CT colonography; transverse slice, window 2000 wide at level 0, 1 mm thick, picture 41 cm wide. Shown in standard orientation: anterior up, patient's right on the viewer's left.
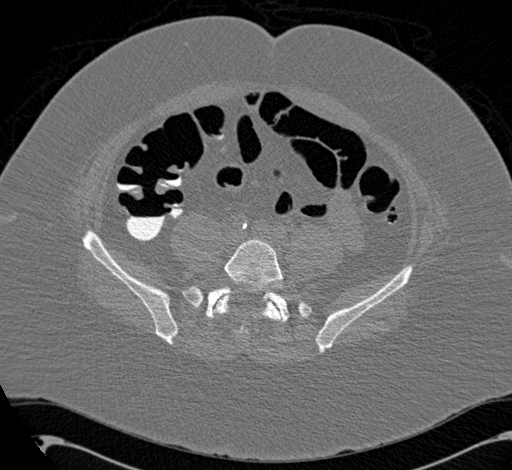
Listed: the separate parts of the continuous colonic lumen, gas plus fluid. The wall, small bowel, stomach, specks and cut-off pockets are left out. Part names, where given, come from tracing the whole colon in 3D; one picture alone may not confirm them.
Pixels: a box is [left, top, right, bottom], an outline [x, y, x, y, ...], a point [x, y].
Patient supine (lying on the back): fluid settles along the back wall.
Level: about 2 cm below the iliac crests. 3 separate pieces of colon lumen.
1. Colon, on the patient's right: outline [184, 113, 195, 124, 202, 152, 192, 166, 185, 160, 182, 167, 173, 163, 165, 169, 177, 175, 178, 185, 166, 186, 164, 177, 158, 177, 153, 185, 157, 195, 179, 191, 182, 211, 176, 217, 167, 214, 152, 238, 137, 239, 129, 231, 130, 212, 119, 196, 125, 193, 141, 200, 144, 187, 137, 183, 133, 188, 121, 189, 118, 175, 123, 167, 141, 175, 143, 167, 126, 162, 127, 155, 133, 147, 146, 151, 145, 136, 163, 129, 170, 117]; 3.3 cm wide; about 20% fluid, contrast-tagged, about 890 HU, fluid at [165, 178, 180, 186], [118, 182, 136, 189] and outline [175, 202, 179, 203, 179, 208, 182, 211, 176, 217, 167, 214, 155, 236, 147, 240, 140, 240, 130, 233, 128, 222, 130, 213, 136, 216, 159, 216, 165, 212, 171, 211, 172, 203, 174, 204].
2. Colon, on the patient's right: outline [209, 106, 217, 107, 222, 112, 222, 123, 221, 126, 218, 128, 219, 133, 220, 134, 222, 132, 224, 134, 224, 137, 221, 140, 217, 140, 214, 137, 216, 134, 215, 133, 207, 133, 194, 113, 196, 110, 200, 108]; 1.9 cm wide; 10% of it is fluid, tagged bright, near 280 HU, up to 7 mm deep, fluid at [214, 132, 224, 140].
3. Colon, on the patient's left: outline [372, 167, 380, 168, 387, 175, 391, 184, 395, 180, 398, 184, 398, 190, 385, 209, 380, 211, 373, 211, 368, 208, 368, 205, 374, 202, 376, 198, 371, 194, 363, 194, 360, 188, 360, 179, 362, 175]; 2.1 cm wide; no fluid.
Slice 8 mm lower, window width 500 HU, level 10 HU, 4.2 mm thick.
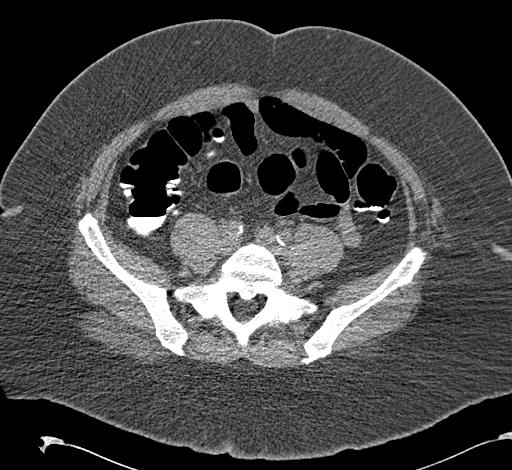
4 separate pieces of colon lumen.
1. Colon, on the patient's right: outline [161, 131, 185, 158, 183, 163, 175, 164, 178, 180, 175, 187, 181, 193, 166, 190, 165, 186, 171, 181, 166, 179, 162, 188, 164, 196, 171, 200, 175, 197, 176, 200, 164, 208, 164, 218, 158, 226, 144, 230, 128, 223, 130, 206, 136, 201, 136, 196, 125, 192, 123, 174, 127, 167, 135, 172, 140, 169, 141, 164, 132, 162, 132, 159, 148, 148, 152, 138]; 2.9 cm wide; 20% of it is fluid, contrast-tagged, about 850 HU, up to 14 mm deep, fluid at [165, 177, 181, 194], [122, 181, 135, 194] and [128, 214, 164, 230].
2. Colon, on the patient's right: [170, 118, 199, 152]; 1.9 cm wide; no fluid.
3. Colon, near the midline: [259, 156, 293, 192]; 2.5 cm wide; gas only.
4. Colon, on the patient's left: [358, 165, 395, 206]; 2.4 cm wide; filled with gas.
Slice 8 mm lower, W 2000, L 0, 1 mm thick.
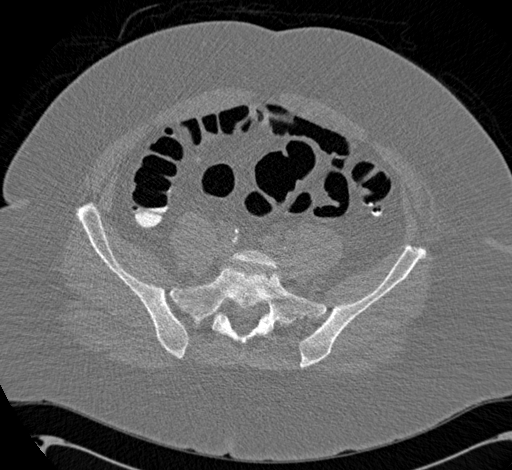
Colon lumen: 7 pieces.
1. Colon, on the patient's right: [133, 155, 175, 227]; 2.1 cm wide; 25% of it is fluid, tagged bright, near 810 HU, up to 19 mm deep, fluid at [133, 204, 167, 227].
2. Colon, on the patient's right: outline [163, 137, 171, 138, 180, 145, 181, 157, 179, 159, 175, 159, 168, 154, 163, 154, 150, 148, 152, 144, 154, 144, 160, 138]; 1.4 cm wide; no fluid.
3. Colon, near the midline: outline [253, 192, 259, 194, 269, 204, 269, 211, 268, 210, 267, 212, 258, 215, 251, 212, 250, 210, 249, 211, 245, 201, 247, 197]; 1.5 cm wide; gas-filled, no fluid.
4. Colon, near the midline: outline [290, 141, 302, 142, 309, 146, 314, 158, 313, 166, 301, 178, 295, 180, 293, 188, 286, 192, 283, 199, 277, 201, 259, 187, 255, 167, 269, 153, 280, 151, 284, 157, 288, 157, 286, 147]; 3.2 cm wide; gas-filled, no fluid.
5. Colon, on the patient's left: [352, 162, 373, 180]; 0.9 cm wide; filled with gas.
6. Colon, on the patient's left: outline [380, 172, 383, 173, 386, 181, 389, 180, 388, 191, 383, 197, 366, 202, 365, 198, 371, 196, 374, 192, 366, 186, 363, 186, 362, 184, 371, 178, 373, 179]; 1.3 cm wide; no fluid.
7. Colon, on the patient's left: [372, 205, 382, 215]; 0.8 cm wide; part gas, part fluid.